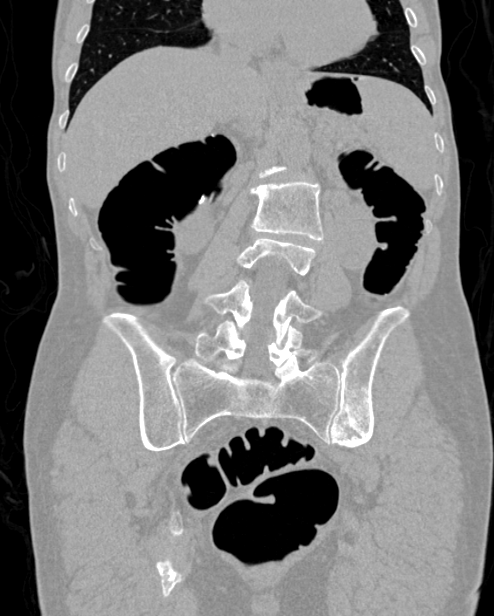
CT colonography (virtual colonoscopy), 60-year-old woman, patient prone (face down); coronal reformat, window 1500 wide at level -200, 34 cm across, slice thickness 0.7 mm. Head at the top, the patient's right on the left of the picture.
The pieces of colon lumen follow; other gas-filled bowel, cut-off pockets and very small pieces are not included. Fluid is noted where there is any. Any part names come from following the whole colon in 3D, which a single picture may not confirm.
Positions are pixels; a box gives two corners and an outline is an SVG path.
5 separate pieces of colon lumen.
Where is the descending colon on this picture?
On the patient's left, outline M354 151L371 155L364 170L376 162L373 171L389 167L423 201L424 210L419 214L421 234L413 244L416 250L388 292L369 291L364 286V275L376 249L388 248L387 241H378L376 224L395 223L398 219L395 214L375 216V206L367 204L362 187L351 188L344 178L339 158Z, 2.7 cm wide.
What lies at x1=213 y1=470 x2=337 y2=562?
Rectum, 4.0 cm wide.
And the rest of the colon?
Hepatic flexure running into the ascending colon, on the patient's right, outline M217 135L228 139L235 152L233 164L218 180L220 190H212L209 195L202 193L182 218L173 214L172 222L165 218L171 227L153 226L173 235V247L165 249L173 254L169 260L175 265L169 292L156 302L126 300L118 291V286L126 283L117 280L116 275L129 269L113 264L99 229L104 201L139 164L149 162L165 173L153 159L159 153L186 143L206 144L207 137Z, 4.0 cm wide, gas-filled; some tagged residue lies along the wall.
Sigmoid colon, on the patient's right, x1=182 y1=456 x2=225 y2=508, 2.3 cm wide.
Sigmoid colon, near the midline, outline M270 427H276L282 432L279 442L283 447L288 445L289 440H293L303 447H312V456L309 459L302 456L294 463L288 462L273 470L265 464L262 472L248 483L242 484L236 476V485H233L220 463V451L224 449L230 458L233 452L229 444L235 437L241 438L244 449L249 451L251 444L246 432L256 429L261 438Z, 2.0 cm wide.